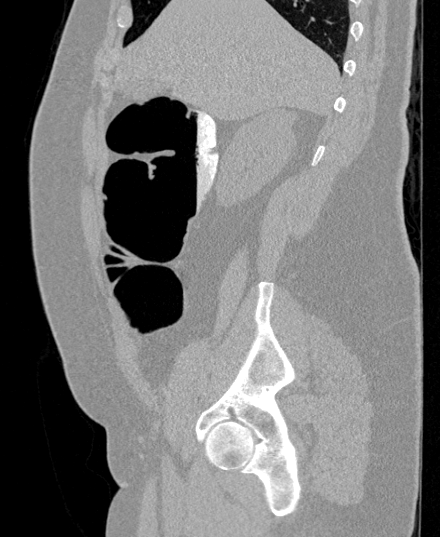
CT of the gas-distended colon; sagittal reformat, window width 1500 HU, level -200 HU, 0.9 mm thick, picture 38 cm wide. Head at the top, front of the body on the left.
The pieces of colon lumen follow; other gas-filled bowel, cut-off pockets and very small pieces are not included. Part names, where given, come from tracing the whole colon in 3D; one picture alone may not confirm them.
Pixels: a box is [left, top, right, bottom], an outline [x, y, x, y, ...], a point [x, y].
Position: supine (face up), as the fluid layers on the back side.
The plane lies 8 cm right of the midline. Colon lumen: 3 pieces.
Right colic (hepatic) flexure running into the ascending colon at [103, 97, 218, 261]: 6.4 cm wide, about 10% fluid, contrast-tagged, about 470 HU, up to 21 mm deep, fluid at [195, 114, 218, 210]. Upper cecum or lowest ascending colon at [105, 255, 122, 263]: 0.7 cm wide, no fluid. Cecum at [107, 265, 185, 332]: 5.3 cm wide, a little fluid, up to 3 mm deep, fluid at [182, 290, 185, 304].